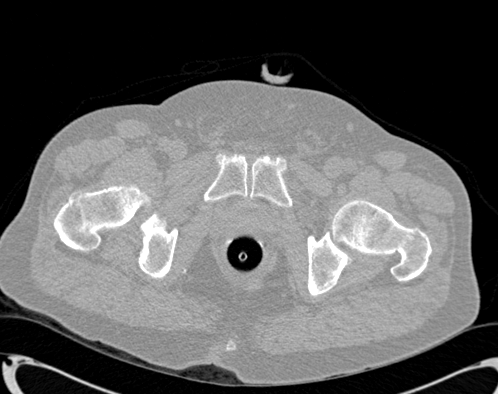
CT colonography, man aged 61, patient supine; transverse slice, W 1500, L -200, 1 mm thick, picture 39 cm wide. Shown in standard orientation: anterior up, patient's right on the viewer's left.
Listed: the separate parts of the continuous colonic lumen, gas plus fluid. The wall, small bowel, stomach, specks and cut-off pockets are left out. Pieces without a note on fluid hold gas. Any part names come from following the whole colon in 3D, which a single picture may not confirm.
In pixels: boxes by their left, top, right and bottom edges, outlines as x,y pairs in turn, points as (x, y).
Height: about 17 cm below the iliac crests. One piece of colon lumen.
1. Rectum: (l=228, t=237, r=261, b=270); 2.4 cm wide; gas-filled; some tagged residue lies along the wall.